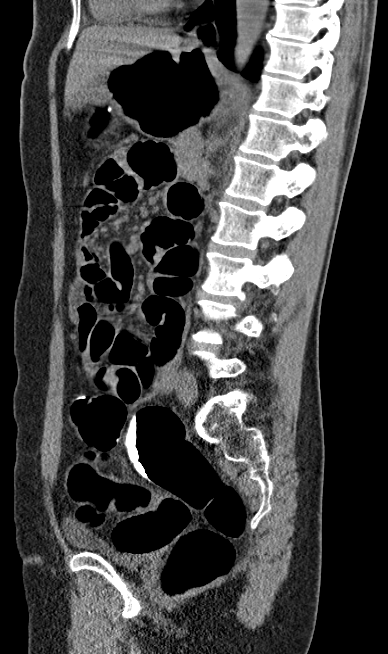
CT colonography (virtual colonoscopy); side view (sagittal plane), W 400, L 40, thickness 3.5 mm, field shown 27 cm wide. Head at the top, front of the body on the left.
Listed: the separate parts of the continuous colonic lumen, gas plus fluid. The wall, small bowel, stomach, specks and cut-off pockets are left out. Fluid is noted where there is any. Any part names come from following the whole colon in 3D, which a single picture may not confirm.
Boxes give (left top right bottom), outlines (x y x y ...) and points (x y), in pixels.
Patient prone: fluid settles along the front wall.
The plane lies 2 cm left of the midline. Colon lumen: 8 pieces.
Sigmoid colon at outline (81 465 88 467 97 477 112 485 115 490 129 487 143 490 148 496 147 501 136 503 130 507 119 507 119 498 115 491 108 498 106 504 102 506 94 497 73 495 69 486 70 475 76 466): 1.9 cm wide. Transverse colon at (73 400 84 420): 0.5 cm wide. Sigmoid colon at (78 508 91 519): 0.7 cm wide. Transverse colon at (80 397 125 449): 2.7 cm wide. Sigmoid colon at outline (165 500 179 503 189 516 176 534 161 546 147 551 134 552 118 547 113 538 113 532 118 525 149 513 158 513): 2.4 cm wide. Sigmoid colon near the rectum at outline (149 407 164 408 176 417 183 429 179 440 193 447 215 475 220 487 202 506 158 484 148 473 143 476 136 468 127 436 134 417): 3.7 cm wide, 10% of it is fluid, tagged bright, near 1310 HU, fluid at (127 417 147 474). Rectum at (165 531 231 590): 3.4 cm wide. Upper rectum or lowest sigmoid colon at (206 489 242 535): 2.2 cm wide.